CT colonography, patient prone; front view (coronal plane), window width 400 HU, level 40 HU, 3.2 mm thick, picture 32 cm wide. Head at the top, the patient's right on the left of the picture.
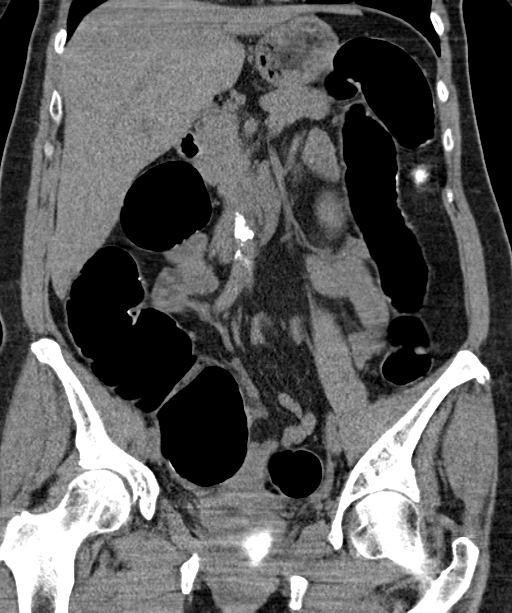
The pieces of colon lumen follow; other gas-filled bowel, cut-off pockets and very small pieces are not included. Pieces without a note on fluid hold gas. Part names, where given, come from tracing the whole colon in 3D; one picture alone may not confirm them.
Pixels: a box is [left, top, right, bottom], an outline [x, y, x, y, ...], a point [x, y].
The open lumen of the colon shows in 9 places.
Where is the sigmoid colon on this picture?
Near the midline, [272, 452, 319, 496], 2.3 cm wide; on the patient's left, [384, 351, 428, 382], 1.8 cm wide.
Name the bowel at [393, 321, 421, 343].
Sigmoid-descending junction, 1.3 cm wide.
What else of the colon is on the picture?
Ascending colon near the cecum, on the patient's right, outline [109, 248, 120, 250, 132, 260, 141, 289, 139, 299, 125, 310, 129, 325, 134, 327, 143, 311, 153, 310, 168, 317, 189, 344, 189, 367, 157, 405, 149, 409, 144, 405, 145, 395, 129, 397, 119, 390, 122, 381, 108, 383, 95, 372, 99, 361, 83, 352, 70, 325, 68, 302, 75, 300, 74, 283, 84, 275, 90, 260], 4.4 cm wide.
Right colic (hepatic) flexure running into the ascending colon, on the patient's right, [122, 163, 209, 248], 4.5 cm wide.
Cecum, on the patient's right, [160, 369, 246, 484], 5.3 cm wide.
Rectum, near the midline, [248, 537, 268, 559], 1.0 cm wide, fluid-filled, almost no gas, contrast-tagged, about 460 HU.
Descending colon running into the splenic flexure, on the patient's left, outline [356, 39, 390, 44, 415, 64, 430, 97, 429, 136, 413, 144, 402, 141, 367, 99, 363, 82, 352, 75, 339, 77, 353, 88, 353, 93, 334, 93, 329, 83, 338, 76, 335, 58, 341, 48], 3.7 cm wide.
Transverse colon, on the patient's left, outline [355, 110, 373, 121, 391, 143, 393, 206, 424, 269, 422, 291, 413, 307, 395, 305, 385, 290, 380, 264, 353, 208, 345, 130], 3.0 cm wide.